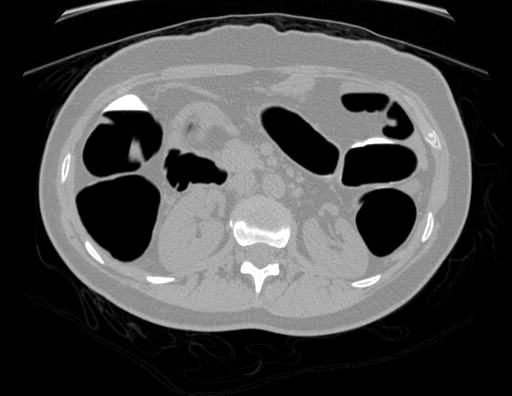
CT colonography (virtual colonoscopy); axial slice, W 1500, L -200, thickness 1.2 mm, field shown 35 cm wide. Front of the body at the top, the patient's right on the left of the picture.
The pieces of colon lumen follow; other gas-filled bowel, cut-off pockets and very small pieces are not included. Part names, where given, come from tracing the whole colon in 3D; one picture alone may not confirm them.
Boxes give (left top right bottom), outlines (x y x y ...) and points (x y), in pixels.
Position: prone, as the fluid layers on the anterior side.
Height: about 11 cm above the iliac crests. The open lumen of the colon shows in 5 places.
| Part | Side | Place | Width | Content |
| --- | --- | --- | --- | --- |
| ascending colon near the hepatic flexure | on the patient's right | (76 175 159 260) | 4.8 cm | gas-filled, no fluid |
| transverse colon | on the patient's right | outline (130 94 138 98 159 125 160 144 146 159 140 140 133 136 127 159 139 164 136 169 107 175 93 174 84 162 85 145 99 125 114 124 104 115 105 108) | 3.0 cm | fluid fills about 15%, contrast-tagged, about 1070 HU, up to 13 mm deep, fluid at (105 94 146 112) |
| transverse colon | on the patient's left | outline (271 108 281 108 296 114 336 148 337 160 332 172 314 172 282 149 263 124 262 115) | 2.5 cm | no fluid |
| transverse colon near the splenic flexure | on the patient's left | (342 138 415 185) | 3.0 cm | fluid fills about 10%, tagged bright, near 1000 HU, up to 8 mm deep, fluid at (351 138 392 148) |
| descending colon | on the patient's left | (356 189 415 255) | 3.7 cm | no fluid |
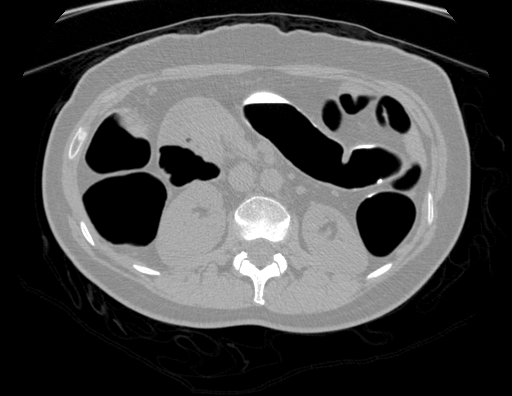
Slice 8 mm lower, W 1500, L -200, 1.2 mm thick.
4 separate pieces of colon lumen.
| Part | Side | Place | Width | Content |
| --- | --- | --- | --- | --- |
| ascending colon near the hepatic flexure | on the patient's right | (83 173 166 245) | 4.6 cm | filled with gas |
| transverse colon | on the patient's right | (86 116 149 172) | 3.0 cm | gas only |
| transverse colon | on the patient's left | outline (262 92 286 100 313 127 337 143 342 149 343 165 356 146 370 144 394 156 399 164 397 169 373 183 356 187 313 177 256 130 246 116 244 101) | 2.9 cm | about 10% fluid, tagged (1100 HU), up to 10 mm deep, fluid at (244 92 288 105) and (355 144 376 149) |
| descending colon | on the patient's left | (357 192 414 255) | 3.6 cm | no fluid |
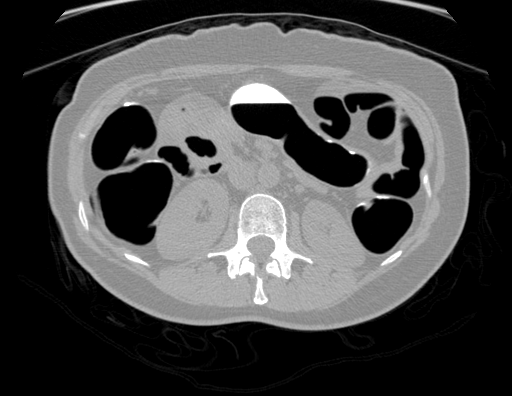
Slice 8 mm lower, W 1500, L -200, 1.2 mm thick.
The open lumen of the colon shows in 4 places.
| Part | Side | Place | Width | Content |
| --- | --- | --- | --- | --- |
| transverse colon | on the patient's right | outline (126 102 135 102 146 110 154 126 154 139 143 148 131 145 117 166 101 168 95 163 92 154 94 139 106 119) | 2.7 cm | under 5% fluid, tagged (720 HU), up to 3 mm deep, fluid at (123 102 134 106) |
| ascending colon | on the patient's right | (98 163 171 243) | 3.9 cm | filled with gas |
| transverse colon | near the midline | outline (252 83 279 92 304 124 325 142 362 157 365 170 361 179 346 186 327 182 305 170 286 151 285 133 275 138 240 125 230 102 240 87) | 3.4 cm | fluid fills about 15%, tagged bright, near 1080 HU, up to 16 mm deep, fluid at (230 83 289 106) |
| descending colon | on the patient's left | (352 199 412 252) | 2.9 cm | gas-filled; some tagged residue lies along the wall |